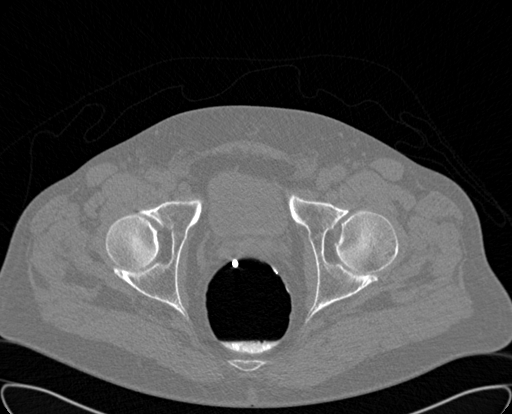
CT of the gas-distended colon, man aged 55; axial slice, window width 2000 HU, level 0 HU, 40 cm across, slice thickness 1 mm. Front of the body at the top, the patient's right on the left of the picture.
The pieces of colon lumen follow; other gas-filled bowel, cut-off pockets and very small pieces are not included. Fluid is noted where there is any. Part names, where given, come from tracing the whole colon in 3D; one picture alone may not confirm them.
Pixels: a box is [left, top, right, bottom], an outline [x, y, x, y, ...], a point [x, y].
Position: supine (lying on the back), as the fluid layers on the posterior side.
Level: about 14 cm below the top of the iliac crests. One piece of colon lumen.
Rectum, near the midline, at [206, 259, 290, 354]: 6.4 cm wide, 10% of it is fluid, tagged bright, near 630 HU, up to 12 mm deep, fluid at [220, 339, 279, 354].
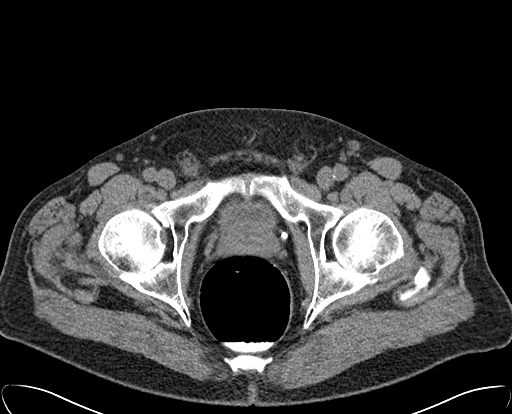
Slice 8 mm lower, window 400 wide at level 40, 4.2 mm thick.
The open lumen of the colon shows in one place.
Rectum, near the midline, at [201, 259, 288, 350]: 6.7 cm wide, about 10% fluid, tagged bright, near 570 HU, up to 9 mm deep, fluid at [221, 339, 276, 350].
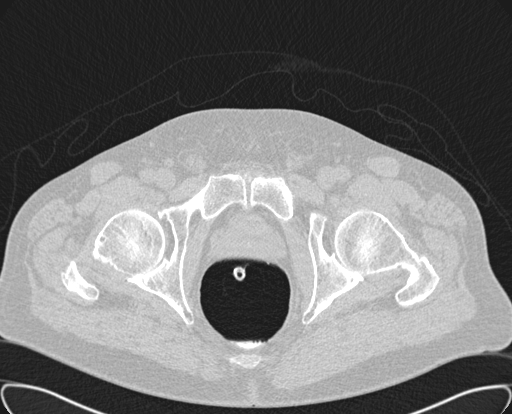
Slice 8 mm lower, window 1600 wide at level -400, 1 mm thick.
One piece of colon lumen.
Rectum, near the midline, at [201, 260, 289, 348]: 6.4 cm wide, 5% of it is fluid, tagged bright, near 370 HU, up to 8 mm deep, fluid at [231, 339, 265, 348].